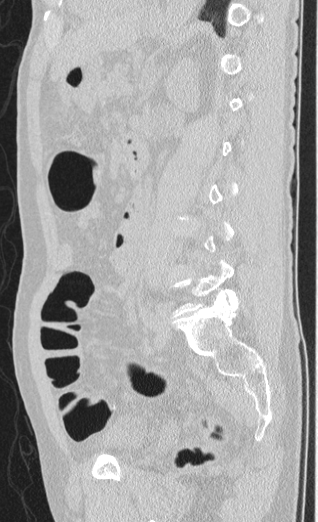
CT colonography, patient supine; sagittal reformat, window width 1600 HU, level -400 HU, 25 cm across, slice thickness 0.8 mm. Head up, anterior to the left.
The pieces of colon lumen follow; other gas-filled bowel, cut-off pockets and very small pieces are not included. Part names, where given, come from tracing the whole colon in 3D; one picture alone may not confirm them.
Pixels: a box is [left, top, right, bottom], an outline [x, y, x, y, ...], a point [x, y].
The plane lies 3 cm left of the midline. Colon lumen: 8 pieces.
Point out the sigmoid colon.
[41, 328, 77, 348], 1.5 cm wide, gas only; outline [72, 272, 80, 272, 89, 277, 93, 291, 87, 302, 83, 306, 78, 306, 71, 299, 63, 302, 66, 307, 74, 311, 76, 318, 73, 320, 43, 319, 42, 310, 49, 295, 54, 291, 61, 277], 2.3 cm wide, gas-filled, no fluid; [45, 356, 78, 387], 2.0 cm wide, no fluid; [59, 393, 74, 407], 0.6 cm wide, gas only; outline [82, 399, 86, 400, 88, 407, 102, 400, 105, 402, 110, 415, 102, 428, 92, 432, 83, 439, 76, 440, 67, 431, 63, 418], 2.4 cm wide, no fluid.
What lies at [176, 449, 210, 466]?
Rectum, 1.0 cm wide, gas only.
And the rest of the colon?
Transverse colon, [49, 151, 94, 210], 3.4 cm wide, gas-filled, no fluid.
Rectosigmoid region, outline [133, 365, 134, 367, 140, 368, 141, 371, 142, 369, 146, 375, 152, 374, 155, 377, 156, 376, 157, 378, 160, 378, 164, 383, 162, 390, 157, 394, 145, 395, 135, 389, 133, 386, 133, 382, 131, 380, 131, 368, 134, 367, 132, 366], 1.6 cm wide, no fluid.